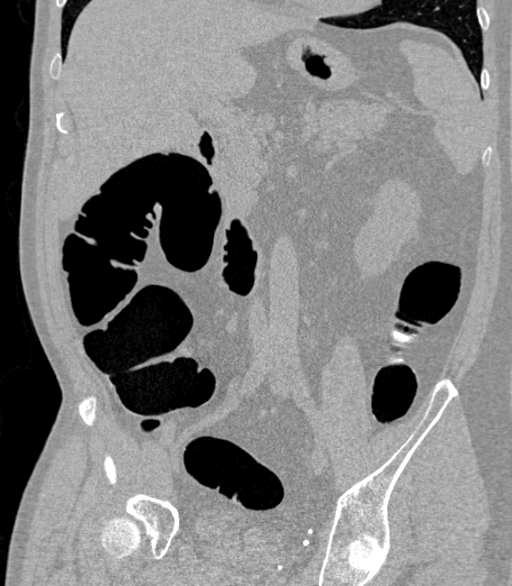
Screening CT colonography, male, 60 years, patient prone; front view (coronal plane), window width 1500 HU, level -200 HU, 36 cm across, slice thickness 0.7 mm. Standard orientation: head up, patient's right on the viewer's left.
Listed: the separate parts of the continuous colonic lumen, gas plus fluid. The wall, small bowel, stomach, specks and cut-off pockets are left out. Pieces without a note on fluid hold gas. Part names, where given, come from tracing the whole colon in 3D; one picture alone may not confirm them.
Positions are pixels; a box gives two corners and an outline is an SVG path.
Colon lumen: 5 pieces.
Colonic loop, on the patient's right, at outline M153 154L187 156L205 168L211 180L207 192H216L220 202L210 253L194 271L182 270L169 262L160 238L163 208L155 201L154 218L150 211L144 216L151 223V227H142L147 235L129 232L146 245L141 261L132 258L133 264H129L115 258L108 260L114 268L136 274L132 288L99 320L83 325L73 308L69 272L64 270L65 240L73 234L96 246L93 237L75 229L79 216L87 217L82 211L85 203L102 192L101 186L112 175Z: 4.0 cm wide. Colonic loop, on the patient's right, at outline M149 285L174 292L189 311L191 326L174 348L150 356L124 372L172 364L177 358L193 359L197 374L206 368L214 378L209 398L195 407L184 405L155 414L130 410L110 378L115 374L102 371L87 354L85 336L96 330L105 331L109 322Z: 4.5 cm wide. Colonic loop, near the midline, at outline M202 437L233 443L271 471L282 487L281 500L267 509L247 508L237 499L236 491L228 497L219 491V485L211 487L199 482L188 472L184 455L189 443Z: 3.4 cm wide. Colonic loop, on the patient's left, at x1=372 y1=365 x2=416 y2=421: 3.0 cm wide. Colonic loop, on the patient's left, at x1=396 y1=262 x2=459 y2=325: 3.8 cm wide.